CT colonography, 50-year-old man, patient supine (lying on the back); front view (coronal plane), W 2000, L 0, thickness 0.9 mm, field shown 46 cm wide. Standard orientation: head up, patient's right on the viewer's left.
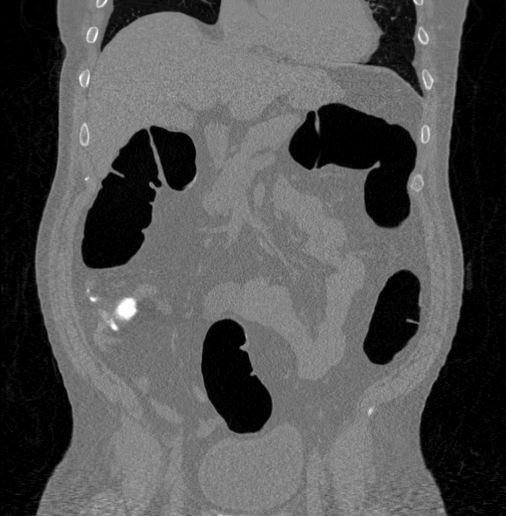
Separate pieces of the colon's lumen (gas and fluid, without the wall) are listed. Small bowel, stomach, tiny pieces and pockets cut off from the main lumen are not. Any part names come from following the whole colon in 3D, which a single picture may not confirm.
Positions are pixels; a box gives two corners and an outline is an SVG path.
The open lumen of the colon shows in 7 places.
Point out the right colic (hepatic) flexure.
Right colic (hepatic) flexure running into the ascending colon, on the patient's right, outline M143 129L160 182L159 186L148 182L154 190L153 200L148 202L150 222L140 230L142 242L124 263L89 266L82 252L88 212L103 188L102 181L110 173L125 177L112 164L120 149Z, 5.1 cm wide, gas only; on the patient's right, x1=150 y1=127 x2=195 y2=189, 3.3 cm wide, no fluid.
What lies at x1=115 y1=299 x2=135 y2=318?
Cecum, 1.5 cm wide, filled with fluid, contrast-tagged, about 1290 HU.
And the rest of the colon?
Cecum, on the patient's right, x1=101 y1=313 x2=117 y2=329, 0.7 cm wide, fluid-filled, almost no gas, tagged (420 HU).
Sigmoid colon near the rectum, near the midline, x1=202 y1=320 x2=271 y2=432, 4.7 cm wide, gas-filled, no fluid.
Stretch from the descending colon to the transverse colon, on the patient's left, outline M330 104L343 105L402 127L413 141L414 163L405 184L408 213L396 225H380L366 210L365 183L370 171L380 167L379 160L367 168L334 162L317 167L318 157L311 168H306L290 153V142L307 114L314 113L313 125L319 134L318 111Z, 5.2 cm wide, gas-filled, no fluid.
Sigmoid colon near the descending colon, on the patient's left, x1=364 y1=271 x2=419 y2=363, 3.6 cm wide, filled with gas.